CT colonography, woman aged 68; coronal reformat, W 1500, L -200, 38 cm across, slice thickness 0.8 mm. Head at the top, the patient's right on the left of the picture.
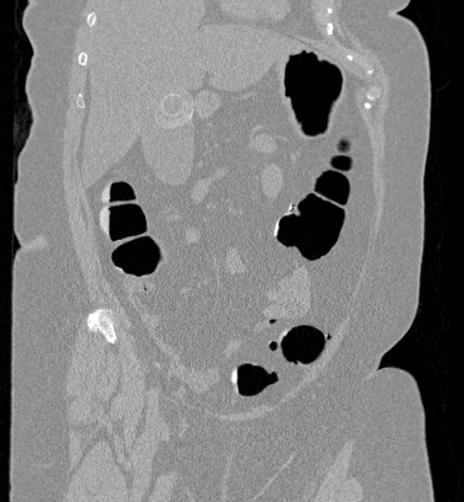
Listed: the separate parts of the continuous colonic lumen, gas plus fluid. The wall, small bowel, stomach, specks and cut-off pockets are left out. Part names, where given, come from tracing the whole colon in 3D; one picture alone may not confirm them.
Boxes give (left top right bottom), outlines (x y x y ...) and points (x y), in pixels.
Position: in right lateral decubitus, as the fluid layers on the right side.
The open lumen of the colon shows in 8 places.
| Part | Side | Place | Width | Content |
| --- | --- | --- | --- | --- |
| cecum | on the patient's right | (100 204 145 240) | 2.5 cm | fluid fills about 15%, contrast-tagged, about 290 HU, up to 9 mm deep, fluid at (100 207 110 233) |
| cecum near the ascending colon | on the patient's right | (102 182 134 201) | 1.5 cm | 20% of it is fluid, contrast-tagged, about 280 HU, up to 8 mm deep, fluid at (102 185 111 201) |
| cecum | on the patient's right | (112 236 159 276) | 2.8 cm | gas-filled, no fluid |
| sigmoid colon | near the midline | (231 364 276 395) | 2.3 cm | fluid fills about 10%, tagged bright, near 500 HU, up to 6 mm deep, fluid at (231 370 238 389) |
| transverse colon | on the patient's left | outline (310 193 343 210 336 240 325 254 315 259 304 256 296 245 285 245 277 236 280 220 292 214 299 217 301 212 298 205) | 3.5 cm | gas-filled; some tagged residue lies along the wall |
| sigmoid colon | on the patient's left | (282 326 324 363) | 2.9 cm | no fluid |
| transverse colon | on the patient's left | (315 171 348 203) | 2.1 cm | filled with gas |
| transverse colon | on the patient's left | (332 156 350 169) | 1.1 cm | gas only |